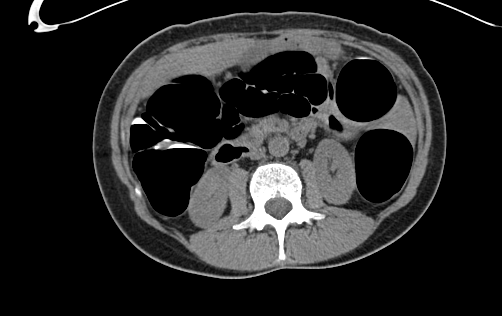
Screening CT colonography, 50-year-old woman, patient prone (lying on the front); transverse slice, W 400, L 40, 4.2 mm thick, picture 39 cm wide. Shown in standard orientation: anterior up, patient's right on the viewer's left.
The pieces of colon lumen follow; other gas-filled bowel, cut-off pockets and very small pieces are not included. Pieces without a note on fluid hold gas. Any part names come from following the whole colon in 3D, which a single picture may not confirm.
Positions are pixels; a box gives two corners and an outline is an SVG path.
The slice lies about 9 cm above the iliac crests. Colon lumen: 6 pieces.
Right colic (hepatic) flexure, on the patient's right, at outline M144 115L179 140L164 136L149 145L134 149L132 147L131 138L133 122L135 120L140 119L144 123H134V125H145L154 133L159 135L161 134L155 126L143 117Z: 1.7 cm wide, 5% of it is fluid, contrast-tagged, about 620 HU, up to 4 mm deep, fluid at x1=133 y1=119 x2=144 y2=123. Ascending colon near the right colic (hepatic) flexure, on the patient's right, at outline M173 145H189L191 147L173 148L200 150L205 157L201 162L199 176L189 185L185 207L172 215L158 210L152 204L133 162L139 154L162 153Z: 3.9 cm wide. Transverse colon near the right colic (hepatic) flexure, on the patient's right, at x1=148 y1=86 x2=220 y2=147: 3.5 cm wide. Transverse colon near the right colic (hepatic) flexure, on the patient's right, at x1=180 y1=77 x2=208 y2=86: 0.6 cm wide. Transverse colon, on the patient's left, at x1=337 y1=61 x2=394 y2=120: 4.3 cm wide. Descending colon, on the patient's left, at x1=356 y1=130 x2=411 y2=200: 4.3 cm wide.